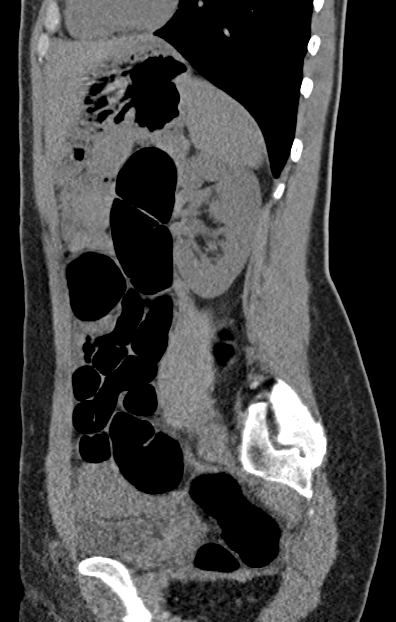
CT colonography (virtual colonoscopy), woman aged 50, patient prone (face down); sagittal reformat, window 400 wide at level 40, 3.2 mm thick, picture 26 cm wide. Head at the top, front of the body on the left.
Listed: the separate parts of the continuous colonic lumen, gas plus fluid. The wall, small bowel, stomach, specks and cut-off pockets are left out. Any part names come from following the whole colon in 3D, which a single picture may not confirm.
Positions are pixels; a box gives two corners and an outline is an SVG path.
The plane lies 5 cm left of the midline. 6 separate pieces of colon lumen.
Transverse colon at x1=68 y1=254 x2=124 y2=319: 3.2 cm wide, no fluid. Sigmoid colon at x1=111 y1=414 x2=180 y2=491: 2.9 cm wide, gas-filled, no fluid. Sigmoid colon at x1=112 y1=200 x2=170 y2=292: 3.1 cm wide, gas-filled, no fluid. Sigmoid colon at x1=117 y1=149 x2=174 y2=221: 3.4 cm wide, filled with gas. Rectosigmoid region at outline M217 478L232 482L241 502L267 518L274 527V551L264 564H248L226 539L225 526L220 517L195 497L194 489L199 481Z: 2.8 cm wide, gas only. Rectum at x1=198 y1=546 x2=234 y2=568: 1.4 cm wide, filled with gas.